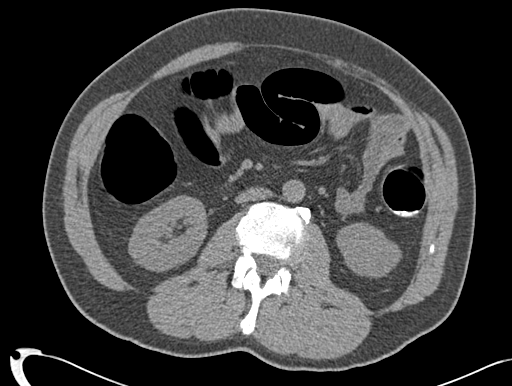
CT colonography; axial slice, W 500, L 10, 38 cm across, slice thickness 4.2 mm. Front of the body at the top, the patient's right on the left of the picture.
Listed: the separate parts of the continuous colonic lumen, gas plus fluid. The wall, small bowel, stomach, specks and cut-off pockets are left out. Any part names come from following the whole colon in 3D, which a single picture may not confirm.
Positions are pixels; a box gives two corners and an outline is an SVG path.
Position: supine, as the fluid layers on the back side.
Level: about 7 cm above the iliac crests. Colon lumen: 4 pieces.
1. Ascending colon, on the patient's right: x1=102 y1=116 x2=174 y2=202; 4.6 cm wide; no fluid.
2. Transverse colon near the right colic (hepatic) flexure, on the patient's right: x1=191 y1=72 x2=218 y2=96; 1.4 cm wide; gas only.
3. Transverse colon, on the patient's right: x1=220 y1=73 x2=229 y2=92; 0.7 cm wide; no fluid.
4. Descending colon, on the patient's left: x1=384 y1=171 x2=423 y2=215; 2.7 cm wide; 10% of it is fluid, tagged (240 HU), up to 6 mm deep, fluid at x1=393 y1=208 x2=419 y2=215.